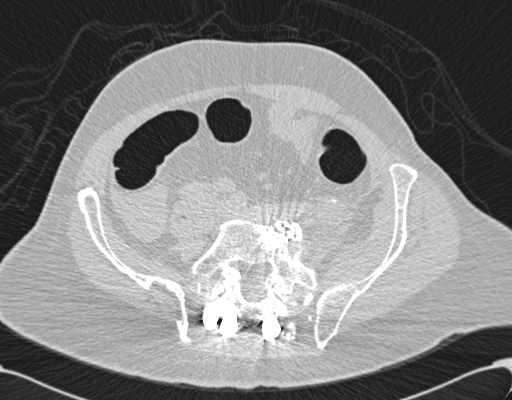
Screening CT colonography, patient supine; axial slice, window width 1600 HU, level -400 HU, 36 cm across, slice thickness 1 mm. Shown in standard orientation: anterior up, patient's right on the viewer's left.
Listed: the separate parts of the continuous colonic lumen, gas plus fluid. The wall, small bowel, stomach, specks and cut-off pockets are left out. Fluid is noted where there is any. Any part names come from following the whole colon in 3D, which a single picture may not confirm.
Boxes give (left top right bottom), outlines (x y x y ...) and points (x y), in pixels.
The slice lies about 4 cm below the iliac crests. 3 separate pieces of colon lumen.
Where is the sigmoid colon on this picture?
On the patient's right, outline (177 110 196 116 195 132 163 156 155 166 154 174 144 184 135 188 124 187 116 178 116 171 120 169 114 163 116 152 143 124 162 113), 2.9 cm wide; near the midline, (206 99 250 141), 2.8 cm wide.
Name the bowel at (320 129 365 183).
Sigmoid-descending junction, 2.8 cm wide.
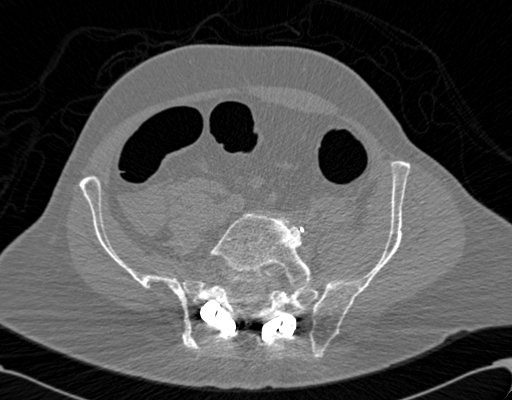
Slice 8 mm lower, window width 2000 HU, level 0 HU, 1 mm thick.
Colon lumen: 3 pieces.
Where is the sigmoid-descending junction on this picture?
On the patient's left, (319 130 366 183), 3.3 cm wide.
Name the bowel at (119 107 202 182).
Sigmoid colon, 2.9 cm wide.
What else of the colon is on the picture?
Sigmoid colon, near the midline, (210 102 256 152), 3.0 cm wide.
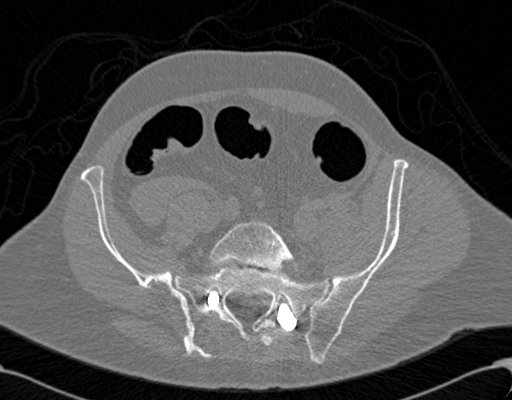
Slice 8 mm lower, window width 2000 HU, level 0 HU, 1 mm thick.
The open lumen of the colon shows in 3 places.
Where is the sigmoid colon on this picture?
On the patient's right, outline (170 106 190 107 199 113 199 138 186 146 173 136 167 137 165 147 153 147 150 150 148 158 152 162 151 169 143 174 140 174 143 170 132 172 126 158 133 141 147 122), 2.4 cm wide; near the midline, (215 107 270 158), 2.5 cm wide; sigmoid colon near the descending colon, on the patient's left, (313 122 365 180), 3.0 cm wide.